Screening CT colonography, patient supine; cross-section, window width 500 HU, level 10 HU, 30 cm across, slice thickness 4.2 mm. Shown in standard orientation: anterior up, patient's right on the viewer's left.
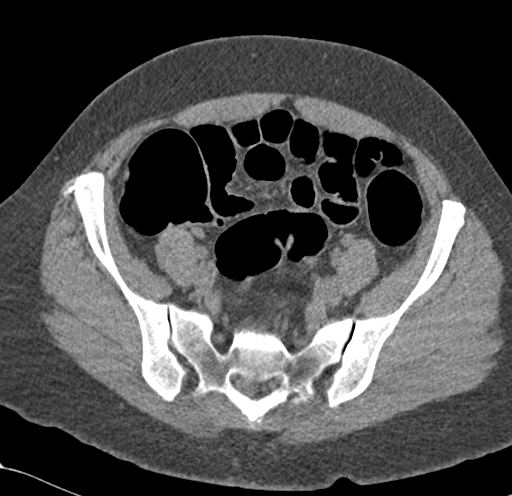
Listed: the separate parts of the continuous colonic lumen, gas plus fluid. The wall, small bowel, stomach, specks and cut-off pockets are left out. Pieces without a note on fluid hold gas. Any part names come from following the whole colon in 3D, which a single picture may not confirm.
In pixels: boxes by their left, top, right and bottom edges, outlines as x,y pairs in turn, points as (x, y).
Level: about 5 cm below the iliac crests. The open lumen of the colon shows in 4 places.
1. Cecum, on the patient's right: (l=121, t=130, r=205, b=233); 4.2 cm wide.
2. Cecum, on the patient's right: (l=192, t=207, r=210, b=221); 0.7 cm wide.
3. Sigmoid colon, near the midline: outline (284,211,290,215,319,218,325,236,318,240,313,252,292,258,296,234,289,228,283,239,276,232,271,236,272,245,279,254,271,266,243,277,220,269,223,262,216,246,222,235,250,218); 2.9 cm wide.
4. Junction of the sigmoid and descending colon, on the patient's left: (l=368, t=171, r=420, b=243); 2.9 cm wide.
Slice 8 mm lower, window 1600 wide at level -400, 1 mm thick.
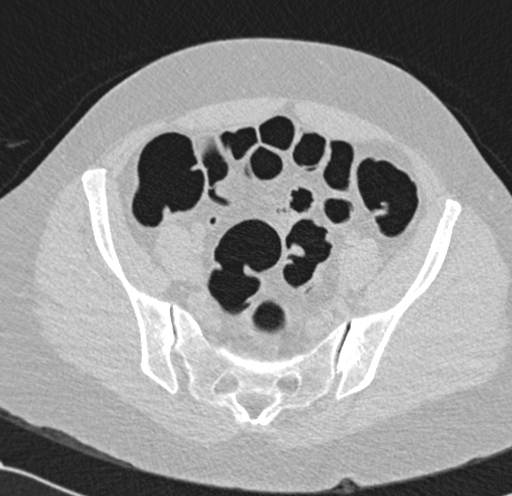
The open lumen of the colon shows in 5 places.
1. Cecum, on the patient's right: (l=133, t=133, r=203, b=225); 3.0 cm wide.
2. Sigmoid colon, near the midline: outline (249,220,260,221,275,231,280,245,279,256,271,266,259,271,248,263,242,265,243,274,258,281,257,289,243,301,243,305,247,304,245,307,230,311,209,288,213,272,223,268,215,258,215,251,230,229); 2.6 cm wide.
3. Upper rectum or lowest sigmoid colon, near the midline: (l=254, t=303, r=282, b=328); 1.4 cm wide.
4. Sigmoid colon, on the patient's left: outline (301,220,309,220,315,226,323,228,326,231,323,240,330,247,327,256,315,265,310,277,304,282,294,285,285,278,284,269,287,265,294,263,290,256,302,258,306,253,303,247,296,242,292,242,288,247,286,238,293,226); 1.5 cm wide.
5. Sigmoid colon near the descending colon, on the patient's left: outline (367,159,389,163,404,173,415,187,417,201,414,211,403,229,394,235,385,234,376,220,389,213,389,203,382,200,379,202,381,207,370,209,361,194,358,168); 2.3 cm wide.
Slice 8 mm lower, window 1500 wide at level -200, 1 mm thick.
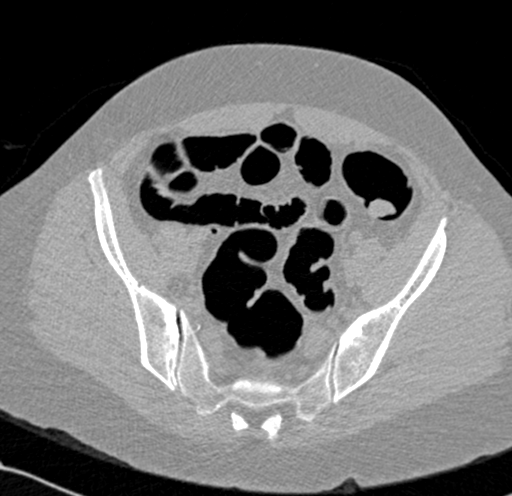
5 separate pieces of colon lumen.
1. Cecum, on the patient's right: (l=153, t=144, r=180, b=170); 1.2 cm wide.
2. Cecum, on the patient's right: (l=169, t=172, r=195, b=190); 1.0 cm wide.
3. Sigmoid colon near the rectum, near the midline: outline (252,229,269,232,276,246,272,256,263,261,241,249,237,251,241,262,259,268,265,275,263,284,253,290,245,307,252,307,264,292,277,291,302,320,292,347,276,355,268,355,259,345,239,344,229,332,228,322,206,307,205,272,231,234); 3.0 cm wide.
4. Sigmoid colon, on the patient's left: outline (306,229,326,233,332,240,331,253,326,258,318,257,308,268,310,273,322,267,328,270,328,276,321,282,321,288,323,293,330,290,333,301,322,309,308,307,305,304,306,295,299,293,295,285,287,281,283,271,291,248,296,244,301,230); 1.7 cm wide.
5. Sigmoid colon near the descending colon, on the patient's left: outline (363,152,375,153,393,163,406,178,405,186,411,190,410,198,401,212,393,218,381,218,397,212,391,201,376,197,366,206,366,199,349,186,344,176,343,164,346,157); 2.6 cm wide.